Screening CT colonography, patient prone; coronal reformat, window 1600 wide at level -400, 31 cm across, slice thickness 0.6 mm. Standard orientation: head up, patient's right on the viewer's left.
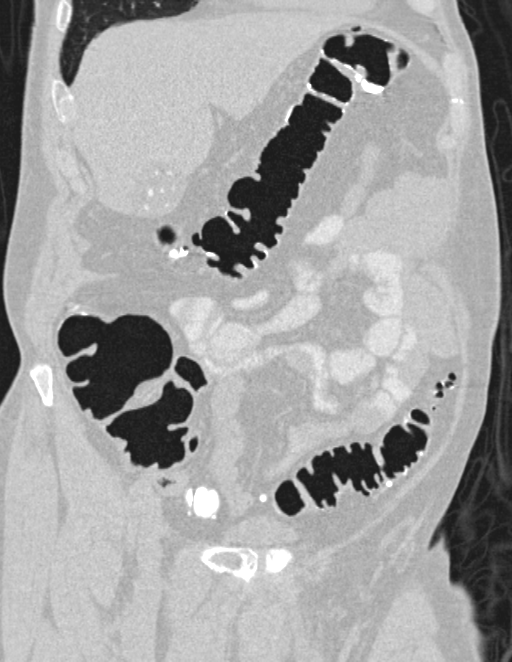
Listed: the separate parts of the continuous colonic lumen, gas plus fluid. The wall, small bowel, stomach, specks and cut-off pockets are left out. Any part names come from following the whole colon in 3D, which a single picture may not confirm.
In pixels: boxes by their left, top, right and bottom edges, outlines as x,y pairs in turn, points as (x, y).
11 separate pieces of colon lumen.
Cecum near the ascending colon, on the patient's right, at (l=59, t=315, r=171, b=418): 4.0 cm wide, filled with gas. Cecum, on the patient's right, at outline (169,381,177,390,183,388,191,396,191,407,184,420,166,426,168,431,186,428,179,437,183,456,163,468,157,461,146,466,135,463,131,452,126,450,128,441,111,435,107,426,126,411,156,403): 2.6 cm wide, gas-filled, no fluid. Transverse colon near the hepatic flexure, on the patient's right, at (l=160, t=228, r=173, b=242): 0.7 cm wide, no fluid. Sigmoid colon, on the patient's right, at (l=186, t=487, r=218, b=517): 1.6 cm wide, fluid-filled, almost no gas, contrast-tagged, about 990 HU. Transverse colon, on the patient's left, at outline (306,94,338,107,341,115,320,130,322,148,301,168,304,176,286,214,274,220,281,228,273,234,276,242,270,247,254,242,264,257,252,253,252,266,236,261,232,270,238,276,209,265,220,256,196,245,194,234,202,239,204,225,217,216,239,234,229,211,251,220,248,207,230,204,229,192,241,178,261,181,256,170,262,152,290,124): 2.6 cm wide, gas-filled; some tagged residue lies along the wall. Sigmoid colon, near the midline, at (l=276, t=480, r=303, b=514): 1.3 cm wide, no fluid. Sigmoid colon, on the patient's left, at outline (354,442,357,442,362,451,366,448,365,444,370,446,381,477,376,471,372,475,376,488,369,488,362,478,360,484,368,492,364,494,361,489,355,488,351,478,342,483,332,471,331,478,336,487,332,494,334,504,329,504,322,498,321,506,318,506,306,485,298,478,299,470,305,469,308,474,313,475,314,457,322,456,323,452,328,452,333,457,336,447,343,447,350,454,351,444): 1.7 cm wide, no fluid. Transverse colon, on the patient's left, at outline (320,59,326,61,342,76,348,79,350,83,350,96,348,100,339,100,335,96,329,95,324,91,316,90,312,86,310,79,319,65): 1.6 cm wide, gas-filled; some tagged residue lies along the wall. Splenic flexure running into the transverse colon, on the patient's left, at outline (364,35,373,36,390,45,385,50,388,78,380,91,372,90,371,86,368,90,363,90,355,80,355,76,359,74,368,77,369,74,364,65,354,63,353,67,350,63,329,57,325,53,324,46,333,36,343,36,344,47,350,48,357,36): 1.8 cm wide, 10% of it is fluid, tagged bright, near 1080 HU, fluid at (l=354, t=74, r=382, b=91). Sigmoid colon, on the patient's left, at outline (408,424,412,424,422,431,426,437,424,446,414,452,416,460,410,461,409,465,403,465,401,471,400,469,393,471,393,476,388,476,383,469,386,462,381,451,381,447,385,445,385,436,394,426,399,426,406,433,412,434,412,429): 1.9 cm wide, gas only. Sigmoid colon, on the patient's left, at (l=412, t=409, r=428, b=423): 0.6 cm wide, gas-filled, no fluid.